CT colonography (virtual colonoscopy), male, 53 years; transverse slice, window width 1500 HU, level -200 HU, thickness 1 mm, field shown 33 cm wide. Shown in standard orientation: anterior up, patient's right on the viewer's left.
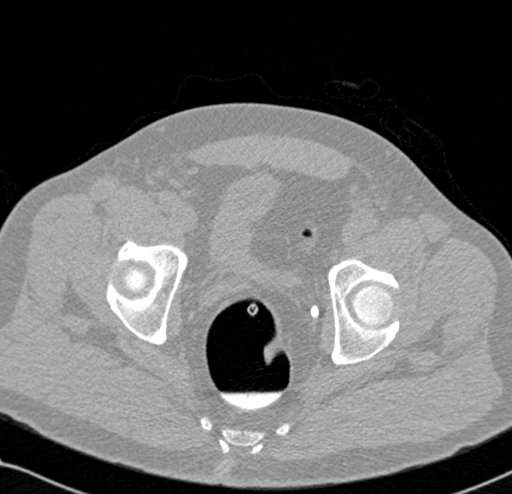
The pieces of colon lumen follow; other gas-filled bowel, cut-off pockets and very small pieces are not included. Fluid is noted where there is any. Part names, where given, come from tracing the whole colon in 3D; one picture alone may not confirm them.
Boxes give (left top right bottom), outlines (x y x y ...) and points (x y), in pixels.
Patient supine: fluid settles along the back wall.
Height: about 12 cm below the top of the iliac crests. Colon lumen: one piece.
1. Rectum, near the midline: (207 301 289 410); 3.6 cm wide; fluid fills about 15%, tagged (600 HU), up to 14 mm deep, fluid at (220 389 283 410).
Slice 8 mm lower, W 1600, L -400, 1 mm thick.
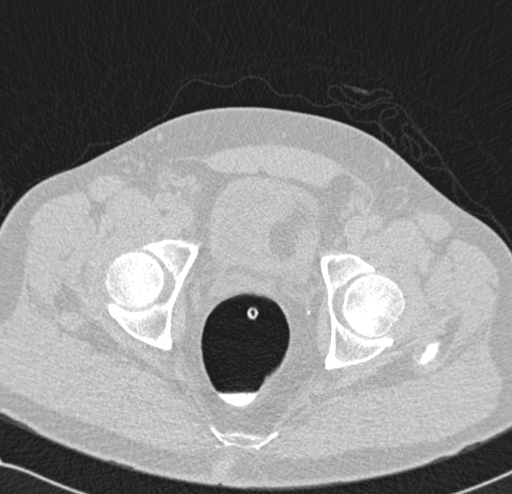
The open lumen of the colon shows in one place.
1. Rectum, near the midline: (202 295 288 406); 5.3 cm wide; fluid fills about 5%, tagged bright, near 640 HU, up to 11 mm deep, fluid at (219 390 255 406).
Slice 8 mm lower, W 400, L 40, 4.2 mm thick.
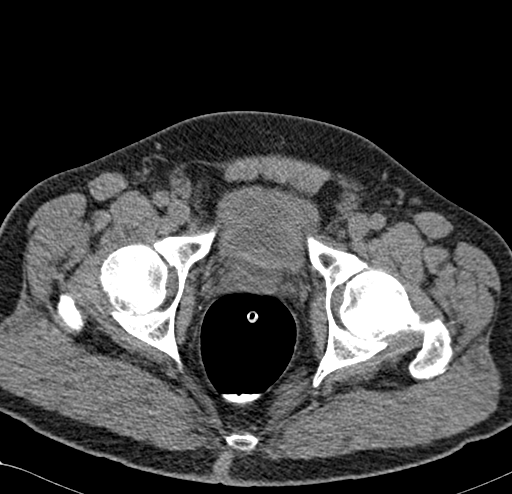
The open lumen of the colon shows in one place.
1. Rectum, near the midline: (202 297 294 401); 5.7 cm wide; 5% of it is fluid, tagged (500 HU), up to 7 mm deep, fluid at (222 391 259 401).